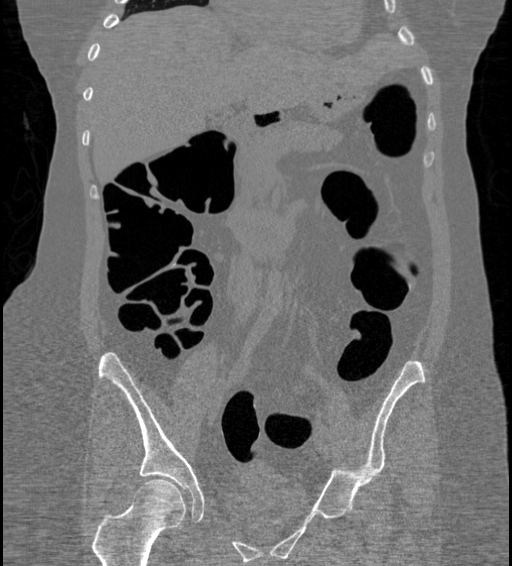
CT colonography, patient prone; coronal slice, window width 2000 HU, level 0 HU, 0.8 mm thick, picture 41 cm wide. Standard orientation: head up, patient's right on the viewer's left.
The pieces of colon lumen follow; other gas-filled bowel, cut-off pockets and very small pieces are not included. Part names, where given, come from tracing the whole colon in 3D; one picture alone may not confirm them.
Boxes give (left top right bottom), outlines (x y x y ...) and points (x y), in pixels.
10 separate pieces of colon lumen.
| Part | Side | Place | Width | Content |
| --- | --- | --- | --- | --- |
| ascending colon near the cecum | on the patient's right | outline (109 184 140 198 148 208 159 206 159 214 169 209 183 216 192 228 190 243 180 244 168 263 120 292 114 291 108 278 109 257 120 255 111 249 109 228 121 227 119 221 107 219 107 215 119 212 117 208 105 210 103 192) | 4.7 cm | no fluid |
| hepatic flexure | on the patient's right | outline (137 162 144 165 146 173 145 177 150 185 148 193 152 197 124 186 115 180 127 167) | 1.9 cm | no fluid |
| cecum near the ascending colon | on the patient's right | outline (177 268 184 269 183 274 186 280 181 281 179 284 187 289 180 296 178 307 173 312 161 313 151 299 135 300 126 297 144 282 163 272) | 2.5 cm | gas only |
| hepatic flexure | on the patient's right | (149 131 235 212) | 4.4 cm | gas only |
| sigmoid colon near the rectum | near the midline | (222 391 258 461) | 2.7 cm | gas only |
| sigmoid colon | on the patient's left | (265 415 310 447) | 2.5 cm | no fluid |
| transverse colon | on the patient's left | (321 172 376 237) | 3.4 cm | gas-filled, no fluid |
| descending colon near the sigmoid colon | on the patient's left | (338 311 391 379) | 2.9 cm | gas only |
| transverse colon | on the patient's left | (351 248 407 310) | 3.3 cm | gas-filled, no fluid |
| transverse colon near the splenic flexure | on the patient's left | (364 86 415 155) | 3.6 cm | filled with gas |